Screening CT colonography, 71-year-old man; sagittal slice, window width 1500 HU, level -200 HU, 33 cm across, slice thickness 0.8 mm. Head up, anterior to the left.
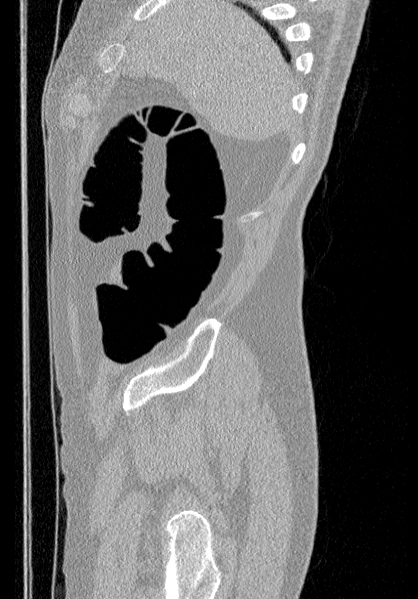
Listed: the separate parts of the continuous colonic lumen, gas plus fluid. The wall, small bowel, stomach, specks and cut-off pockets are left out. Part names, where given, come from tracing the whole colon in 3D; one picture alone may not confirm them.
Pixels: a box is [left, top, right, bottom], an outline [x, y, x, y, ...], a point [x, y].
Position: prone, as the fluid layers on the front side.
The plane lies 14 cm right of the midline. The open lumen of the colon shows in 4 places.
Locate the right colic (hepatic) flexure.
Transverse colon running into the right colic (hepatic) flexure, [80, 116, 145, 242], 4.0 cm wide, no fluid; [148, 106, 181, 135], 1.9 cm wide, no fluid; right colic (hepatic) flexure running into the ascending colon, [175, 114, 195, 130], 0.9 cm wide, no fluid.
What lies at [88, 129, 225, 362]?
Ascending colon running into the cecum, 4.8 cm wide, under 5% fluid, untagged (40 HU), up to 9 mm deep, fluid at [112, 265, 122, 282].